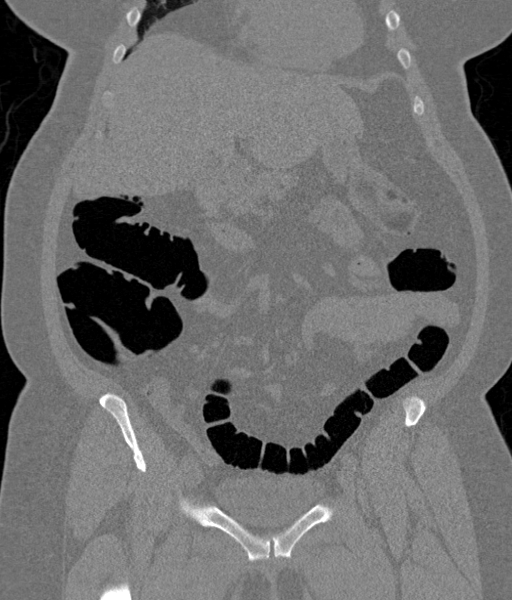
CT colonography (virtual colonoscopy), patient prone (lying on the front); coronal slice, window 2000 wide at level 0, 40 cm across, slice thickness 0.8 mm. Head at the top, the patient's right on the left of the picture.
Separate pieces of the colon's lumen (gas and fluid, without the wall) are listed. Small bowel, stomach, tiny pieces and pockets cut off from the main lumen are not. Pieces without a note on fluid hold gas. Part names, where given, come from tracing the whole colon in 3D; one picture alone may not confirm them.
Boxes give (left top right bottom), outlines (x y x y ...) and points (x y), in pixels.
The open lumen of the colon shows in 9 places.
Stretch from the ascending colon to the cecum, on the patient's right, at outline (81 262 111 275 118 271 127 282 135 280 145 286 147 310 157 297 167 298 180 319 177 336 160 348 136 353 124 345 115 329 100 317 89 315 109 338 115 352 114 362 91 355 77 340 68 318 66 307 71 310 76 306 63 300 57 281 60 274 77 269): 3.7 cm wide. Transverse colon near the right colic (hepatic) flexure, on the patient's right, at outline (103 197 142 204 138 212 117 217 113 221 116 224 147 223 142 231 145 235 154 227 160 235 168 233 171 242 173 237 189 240 206 282 204 291 194 298 183 295 186 285 178 286 181 270 172 283 155 288 138 275 91 256 80 247 73 230 73 222 79 219 74 209 79 203): 3.7 cm wide. Sigmoid colon, on the patient's right, at (203 395 229 421): 1.6 cm wide. Sigmoid colon, near the midline, at outline (226 423 230 423 234 427 235 434 243 433 248 438 253 437 261 441 256 467 241 468 237 464 234 466 225 462 216 451 207 430): 2.5 cm wide. Sigmoid colon, on the patient's right, at (213 381 228 392): 0.8 cm wide. Sigmoid colon near the descending colon, on the patient's left, at outline (358 390 372 400 371 408 363 414 353 411 360 419 358 425 327 462 315 469 308 468 303 473 288 470 275 472 262 468 267 443 284 448 288 470 292 448 300 448 306 459 306 444 315 447 316 438 320 435 330 441 331 436 324 427 327 420 334 416 342 402): 1.9 cm wide. Sigmoid-descending junction, on the patient's left, at outline (402 357 416 375 388 395 381 397 375 396 366 383 378 372 382 370 389 371 393 363): 1.9 cm wide. Transverse colon, on the patient's left, at (388 249 454 290): 3.1 cm wide. Descending colon near the sigmoid colon, on the patient's left, at outline (427 327 436 327 443 330 447 336 447 343 443 353 431 369 423 371 408 354 414 344 421 345 423 343 418 337 421 331): 1.9 cm wide.